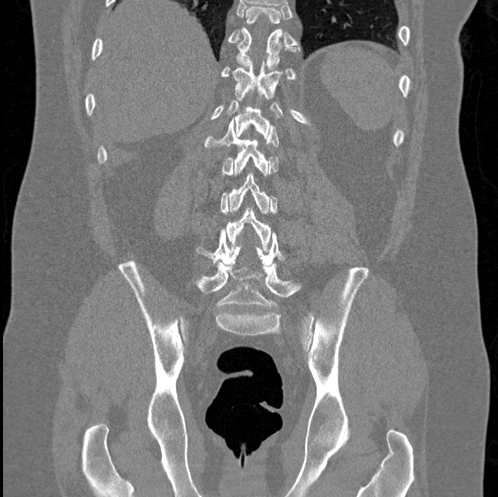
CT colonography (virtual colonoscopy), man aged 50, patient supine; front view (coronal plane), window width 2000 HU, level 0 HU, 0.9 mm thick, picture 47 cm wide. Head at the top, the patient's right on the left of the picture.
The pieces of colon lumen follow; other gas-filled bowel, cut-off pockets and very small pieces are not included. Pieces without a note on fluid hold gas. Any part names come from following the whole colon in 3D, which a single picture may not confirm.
Positions are pixels; a box gives two corners and an outline is an SVG path.
One piece of colon lumen.
1. Colonic loop, across the midline: x1=206 y1=348 x2=282 y2=457; 4.8 cm wide.